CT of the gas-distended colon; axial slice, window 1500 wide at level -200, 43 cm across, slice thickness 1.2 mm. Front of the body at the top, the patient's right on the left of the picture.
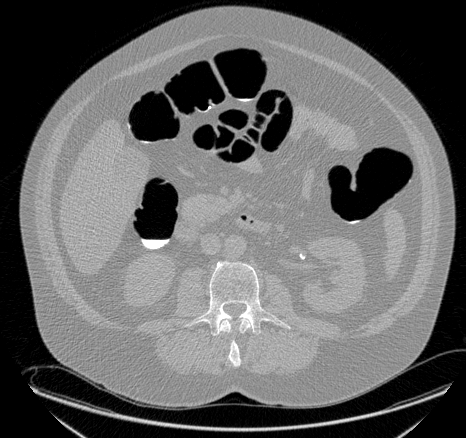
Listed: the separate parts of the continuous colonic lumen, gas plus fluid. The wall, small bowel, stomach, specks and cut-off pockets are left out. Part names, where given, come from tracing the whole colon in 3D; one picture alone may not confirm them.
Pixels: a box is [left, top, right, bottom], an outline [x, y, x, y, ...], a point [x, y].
Patient supine: fluid settles along the posterior wall.
Level: about 5 cm above the iliac crests. 5 separate pieces of colon lumen.
1. Transverse colon, on the patient's right: [130, 92, 178, 140]; 3.8 cm wide; gas, with bright residue at its wall.
2. Hepatic flexure, on the patient's right: [134, 178, 177, 249]; 3.4 cm wide; fluid fills about 10%, contrast-tagged, about 1150 HU, up to 11 mm deep, fluid at [141, 238, 168, 249].
3. Transverse colon, on the patient's right: outline [199, 62, 207, 62, 224, 97, 217, 103, 213, 102, 210, 97, 207, 99, 208, 105, 205, 109, 194, 105, 193, 110, 186, 113, 179, 110, 174, 100, 165, 91, 165, 87, 186, 67]; 3.4 cm wide; gas, with bright residue at its wall.
4. Transverse colon, near the midline: [215, 49, 265, 97]; 3.8 cm wide; gas, with bright residue at its wall.
5. Descending colon, on the patient's left: outline [379, 148, 405, 155, 411, 164, 410, 176, 404, 185, 367, 216, 351, 220, 341, 217, 332, 207, 330, 171, 336, 166, 346, 168, 350, 174, 348, 188, 355, 192, 360, 163, 366, 154]; 4.3 cm wide; gas, with bright residue at its wall.